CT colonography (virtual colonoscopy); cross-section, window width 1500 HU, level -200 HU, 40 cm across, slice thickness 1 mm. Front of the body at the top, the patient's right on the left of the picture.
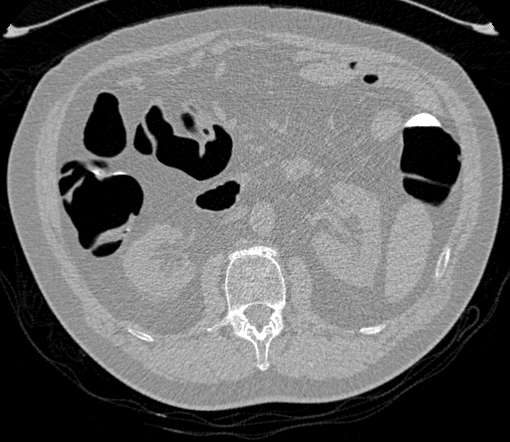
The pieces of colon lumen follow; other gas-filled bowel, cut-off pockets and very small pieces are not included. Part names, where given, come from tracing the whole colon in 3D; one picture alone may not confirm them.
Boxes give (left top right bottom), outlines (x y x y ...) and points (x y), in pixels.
The fluid lies against the front wall of the bowel, so the patient is prone (lying on the front).
The slice lies about 9 cm above the top of the iliac crests. The open lumen of the colon shows in 4 places.
Ascending colon, on the patient's right, at outline (73 161 93 174 99 172 99 175 93 174 99 181 110 178 111 173 123 172 137 182 142 192 137 214 131 211 123 223 96 234 87 248 81 244 79 231 64 205 64 200 68 204 72 202 73 193 85 176 78 178 63 194 59 185 60 180 74 170 71 167 62 172 62 168): 3.9 cm wide, under 5% fluid, contrast-tagged, about 490 HU, up to 4 mm deep, fluid at (112 171 124 175). Transverse colon near the right colic (hepatic) flexure, on the patient's right, at (84 93 125 156): 3.1 cm wide, gas only. Ascending colon, on the patient's right, at (93 240 120 255): 0.8 cm wide, filled with gas. Descending colon, on the patient's left, at (401 113 460 204): 3.9 cm wide, about 10% fluid, tagged (1040 HU), up to 12 mm deep, fluid at (403 113 441 128).